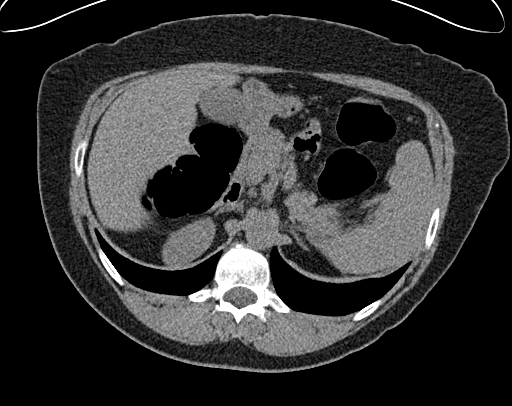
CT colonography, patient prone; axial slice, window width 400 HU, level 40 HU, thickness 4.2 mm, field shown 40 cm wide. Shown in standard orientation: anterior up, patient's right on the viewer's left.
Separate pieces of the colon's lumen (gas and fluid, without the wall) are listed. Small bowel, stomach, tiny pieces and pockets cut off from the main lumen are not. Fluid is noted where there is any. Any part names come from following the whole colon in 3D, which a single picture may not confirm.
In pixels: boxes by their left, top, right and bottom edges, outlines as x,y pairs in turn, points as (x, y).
Level: about 14 cm above the top of the iliac crests. 3 separate pieces of colon lumen.
1. Transverse colon running into the hepatic flexure, on the patient's right: outline (210,126,233,130,240,141,235,165,226,172,225,186,204,210,190,212,183,203,185,212,182,214,162,213,151,191,153,183,167,169,169,176,173,175,174,168,182,173,184,169,177,165,182,157,200,158,196,142,200,131); 3.4 cm wide.
2. Descending colon, on the patient's left: (l=319, t=150, r=374, b=197); 3.0 cm wide.
3. Transverse colon near the left colic (splenic) flexure, on the patient's left: (l=338, t=104, r=394, b=143); 2.8 cm wide.